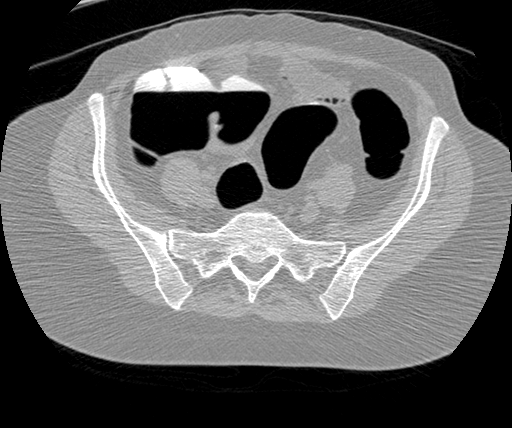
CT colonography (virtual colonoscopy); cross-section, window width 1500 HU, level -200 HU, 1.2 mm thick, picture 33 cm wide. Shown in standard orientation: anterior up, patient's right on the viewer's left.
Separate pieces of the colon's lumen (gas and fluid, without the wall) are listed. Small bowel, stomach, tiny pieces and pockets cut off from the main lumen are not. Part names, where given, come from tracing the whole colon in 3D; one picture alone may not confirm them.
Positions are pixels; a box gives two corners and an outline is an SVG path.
The fluid lies against the anterior wall of the bowel, so the patient is prone.
Height: about 4 cm below the top of the iliac crests. Colon lumen: 5 pieces.
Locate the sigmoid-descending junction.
On the patient's left, x1=352 y1=89 x2=408 y2=178, 3.0 cm wide, no fluid.
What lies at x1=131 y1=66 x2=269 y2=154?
Ascending colon near the cecum, 4.9 cm wide, 25% of it is fluid, contrast-tagged, about 640 HU, up to 19 mm deep, fluid at x1=133 y1=66 x2=265 y2=94.
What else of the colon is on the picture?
Ascending colon, on the patient's right, x1=135 y1=149 x2=155 y2=164, 0.6 cm wide, no fluid.
Sigmoid colon near the rectum, near the midline, x1=217 y1=163 x2=261 y2=208, 2.5 cm wide, gas only.
Sigmoid colon, near the midline, outline M312 101L323 103L322 106L335 115L336 123L309 154L297 181L286 188L275 187L268 179L262 156L264 139L284 111Z, 3.1 cm wide, under 5% fluid, contrast-tagged, about 230 HU, up to 3 mm deep, fluid at x1=306 y1=101 x2=321 y2=105.